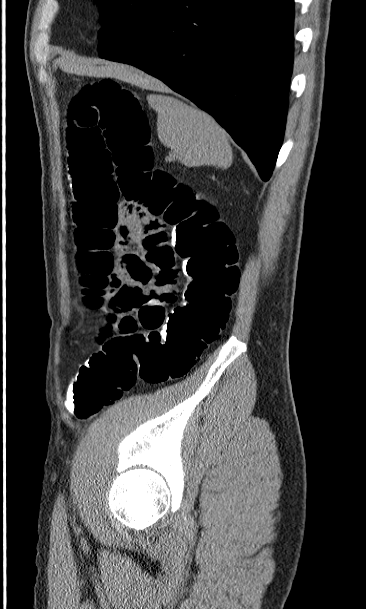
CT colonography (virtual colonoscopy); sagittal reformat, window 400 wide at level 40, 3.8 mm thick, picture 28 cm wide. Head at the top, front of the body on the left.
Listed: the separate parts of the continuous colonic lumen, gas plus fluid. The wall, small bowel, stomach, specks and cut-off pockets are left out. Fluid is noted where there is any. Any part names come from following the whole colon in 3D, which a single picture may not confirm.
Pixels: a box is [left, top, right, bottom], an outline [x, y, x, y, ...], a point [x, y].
Patient prone: fluid settles along the front wall.
The plane lies 8 cm left of the midline. Colon lumen: 6 pieces.
1. Loop of colon: outline [202, 209, 214, 217, 199, 228, 222, 224, 233, 237, 224, 246, 237, 254, 223, 265, 238, 272, 234, 291, 222, 295, 229, 300, 224, 326, 209, 341, 198, 338, 205, 345, 180, 375, 145, 379, 140, 357, 131, 350, 135, 369, 125, 368, 135, 377, 132, 384, 127, 389, 116, 384, 117, 398, 78, 416, 67, 406, 69, 387, 80, 381, 81, 368, 91, 369, 94, 354, 106, 359, 103, 348, 119, 338, 140, 336, 149, 344, 152, 333, 165, 345, 170, 315, 192, 304, 183, 295, 195, 279, 182, 266, 193, 256, 182, 256, 171, 240, 173, 228]; 2.8 cm wide; under 5% fluid, tagged (950 HU), up to 8 mm deep, fluid at [171, 230, 177, 246], [182, 259, 188, 275] and [67, 383, 76, 411].
2. Loop of colon: [68, 120, 117, 248]; 2.2 cm wide; a trace of fluid.
3. Loop of colon: outline [104, 81, 130, 93, 139, 106, 135, 112, 146, 121, 147, 142, 140, 144, 149, 149, 151, 166, 138, 172, 149, 174, 149, 182, 156, 171, 165, 175, 173, 182, 170, 188, 181, 187, 194, 204, 178, 221, 165, 215, 177, 195, 153, 212, 147, 195, 141, 201, 140, 195, 128, 198, 123, 192, 123, 173, 117, 171, 123, 163, 108, 143, 108, 127, 100, 125, 98, 105, 88, 104, 96, 113, 92, 124, 71, 117, 80, 93, 95, 84, 99, 89]; 3.0 cm wide.
4. Loop of colon: [78, 252, 111, 274]; 1.6 cm wide.
5. Loop of colon: [82, 276, 106, 287]; 0.7 cm wide.
6. Loop of colon: [87, 297, 99, 306]; 0.6 cm wide.